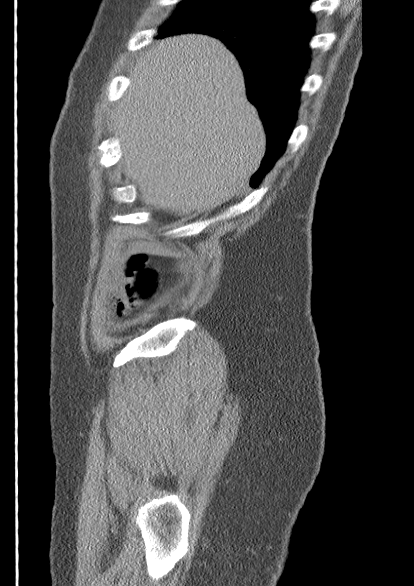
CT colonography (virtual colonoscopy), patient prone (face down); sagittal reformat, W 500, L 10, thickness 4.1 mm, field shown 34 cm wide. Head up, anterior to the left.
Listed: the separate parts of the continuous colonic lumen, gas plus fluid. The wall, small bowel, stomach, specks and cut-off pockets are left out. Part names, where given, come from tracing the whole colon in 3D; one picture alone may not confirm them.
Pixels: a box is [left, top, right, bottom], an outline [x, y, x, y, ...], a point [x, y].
The plane lies 14 cm right of the midline. The open lumen of the colon shows in one place.
1. Cecum: [139, 275, 152, 289]; 0.8 cm wide; gas only.